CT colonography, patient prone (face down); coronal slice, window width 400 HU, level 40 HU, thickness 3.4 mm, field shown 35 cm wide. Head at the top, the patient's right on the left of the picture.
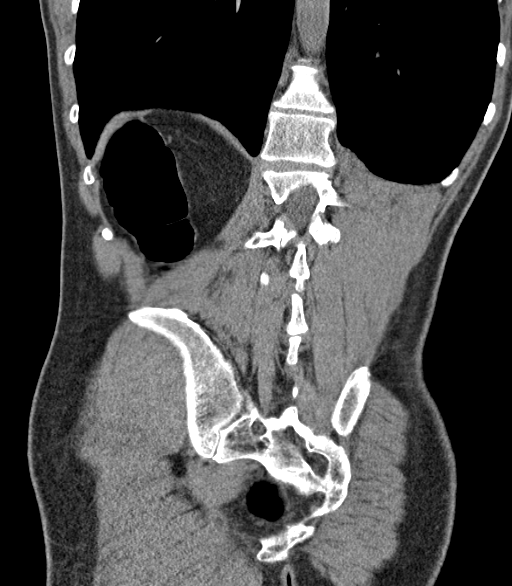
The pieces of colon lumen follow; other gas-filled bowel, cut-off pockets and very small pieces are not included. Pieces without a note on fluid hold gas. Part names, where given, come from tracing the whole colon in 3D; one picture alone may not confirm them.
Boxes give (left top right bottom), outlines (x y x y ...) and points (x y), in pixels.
Colon lumen: 2 pieces.
| Part | Side | Place | Width |
| --- | --- | --- | --- |
| ascending colon near the hepatic flexure | on the patient's right | outline (133 123 154 132 161 140 157 145 167 149 173 159 185 214 153 228 183 221 190 228 190 247 174 260 156 259 146 252 138 236 119 219 106 188 103 171 109 147) | 4.8 cm |
| rectum | near the midline | (252 492 275 514) | 1.0 cm |